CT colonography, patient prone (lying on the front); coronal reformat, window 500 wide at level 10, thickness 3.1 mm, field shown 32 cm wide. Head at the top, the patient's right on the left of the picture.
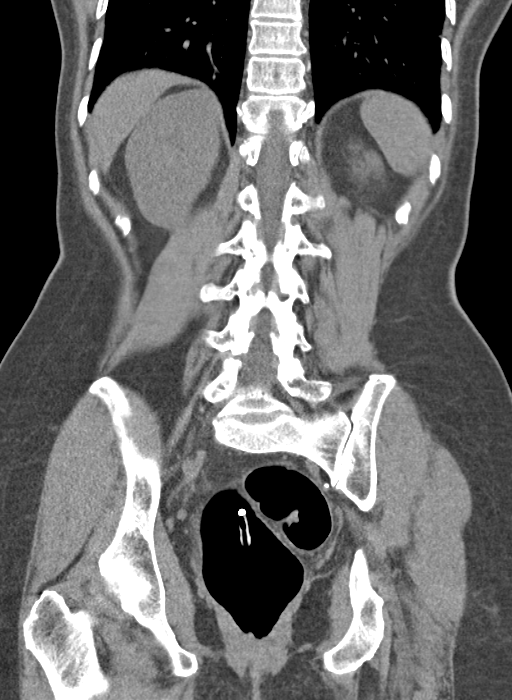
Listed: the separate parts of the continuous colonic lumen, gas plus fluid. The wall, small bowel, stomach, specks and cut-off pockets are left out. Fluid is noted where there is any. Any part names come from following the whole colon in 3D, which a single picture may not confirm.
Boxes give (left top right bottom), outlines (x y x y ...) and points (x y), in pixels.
The open lumen of the colon shows in 2 places.
1. Rectum, near the midline: outline (222 494 240 499 301 568 296 592 270 629 259 636 250 629 242 629 211 593 205 579 205 511) (without the non-lumen island at outline (239 507 245 508 248 513 250 529 253 537 251 552 248 558 244 556 237 538 238 532 236 525 236 512)); 4.1 cm wide; gas-filled; some tagged residue lies along the wall.
2. Sigmoid colon, near the midline: outline (263 468 294 472 318 491 329 520 329 529 321 542 312 547 301 547 290 538 288 531 301 521 299 507 295 506 278 517 262 510 261 500 250 492 247 480 252 473); 2.6 cm wide.